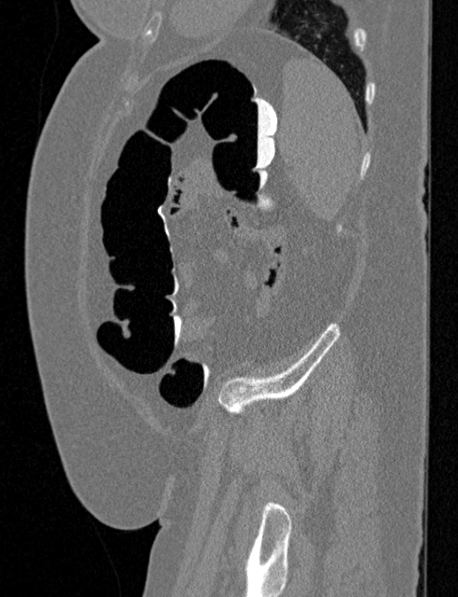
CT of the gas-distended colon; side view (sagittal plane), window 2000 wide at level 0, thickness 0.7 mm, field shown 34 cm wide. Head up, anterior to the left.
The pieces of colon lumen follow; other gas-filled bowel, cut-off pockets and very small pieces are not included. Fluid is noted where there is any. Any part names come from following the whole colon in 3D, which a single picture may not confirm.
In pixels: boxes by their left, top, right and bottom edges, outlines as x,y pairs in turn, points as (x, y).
Patient supine: fluid settles along the back wall.
The plane lies 11 cm left of the midline. 3 separate pieces of colon lumen.
1. Loop of colon: (l=97, t=131, r=180, b=373); 4.7 cm wide; 5% of it is fluid, tagged bright, near 960 HU, fluid at (l=157, t=207, r=169, b=237), (l=172, t=276, r=178, b=294) and (l=168, t=299, r=180, b=346).
2. Loop of colon: outline (207,60,225,61,242,73,255,86,256,96,268,102,277,117,274,155,262,169,267,178,250,201,237,196,235,189,224,188,214,168,216,145,238,138,232,132,215,139,202,121,202,115,218,97,216,91,200,110,192,109,194,118,170,108,186,123,183,132,172,141,147,126,163,87,185,69); 3.6 cm wide; fluid fills about 15%, tagged bright, near 960 HU, up to 21 mm deep, fluid at (l=250, t=89, r=277, b=188).
3. Loop of colon: (l=160, t=359, r=208, b=406); 2.4 cm wide; 5% of it is fluid, tagged bright, near 890 HU, up to 5 mm deep, fluid at (l=202, t=366, r=208, b=385).